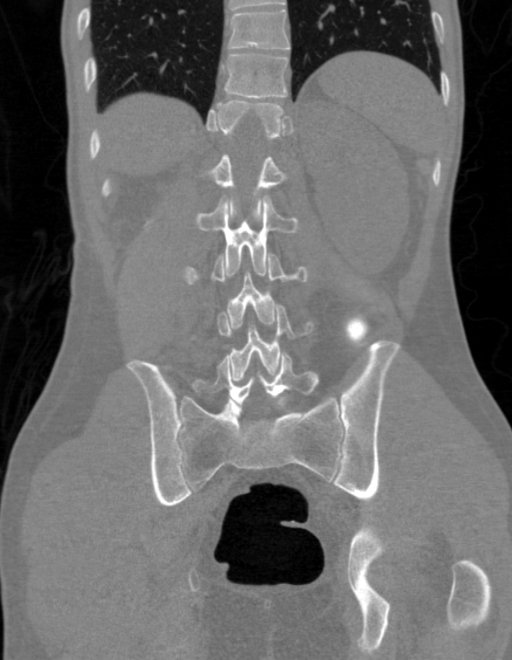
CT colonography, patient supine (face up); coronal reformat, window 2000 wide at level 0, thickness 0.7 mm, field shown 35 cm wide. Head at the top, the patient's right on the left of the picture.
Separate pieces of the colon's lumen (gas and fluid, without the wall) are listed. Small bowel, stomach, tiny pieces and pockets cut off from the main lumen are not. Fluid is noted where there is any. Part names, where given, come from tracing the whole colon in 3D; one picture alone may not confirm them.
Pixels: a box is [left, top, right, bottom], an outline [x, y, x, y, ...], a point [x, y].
The open lumen of the colon shows in one place.
1. Rectum near the sigmoid colon, near the midline: [215, 484, 322, 583]; 4.5 cm wide.